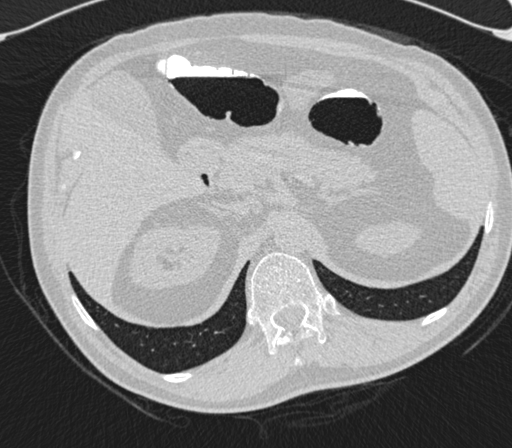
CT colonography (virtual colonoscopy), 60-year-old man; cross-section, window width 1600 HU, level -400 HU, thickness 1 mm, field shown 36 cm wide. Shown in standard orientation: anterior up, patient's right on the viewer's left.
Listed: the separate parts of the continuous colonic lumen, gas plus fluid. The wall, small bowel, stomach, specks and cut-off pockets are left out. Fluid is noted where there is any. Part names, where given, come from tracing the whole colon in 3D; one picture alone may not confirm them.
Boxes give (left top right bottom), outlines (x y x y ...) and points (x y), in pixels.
The fluid lies against the anterior wall of the bowel, so the patient is prone.
Level: about 15 cm above the iliac crests. 2 separate pieces of colon lumen.
1. Colonic loop, on the patient's right: outline (174 55 183 57 192 66 228 68 254 75 277 94 274 116 265 123 246 126 234 121 229 109 222 118 204 114 171 81 170 58); 3.3 cm wide; 20% of it is fluid, tagged (920 HU), fluid at (170 55 254 80).
2. Colonic loop, on the patient's left: (309 89 381 144); 3.5 cm wide; 10% of it is fluid, tagged (980 HU), up to 9 mm deep, fluid at (322 89 365 100).